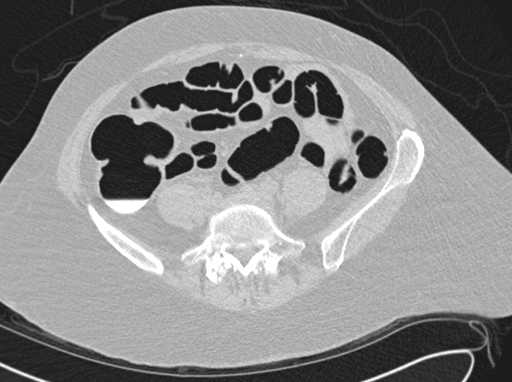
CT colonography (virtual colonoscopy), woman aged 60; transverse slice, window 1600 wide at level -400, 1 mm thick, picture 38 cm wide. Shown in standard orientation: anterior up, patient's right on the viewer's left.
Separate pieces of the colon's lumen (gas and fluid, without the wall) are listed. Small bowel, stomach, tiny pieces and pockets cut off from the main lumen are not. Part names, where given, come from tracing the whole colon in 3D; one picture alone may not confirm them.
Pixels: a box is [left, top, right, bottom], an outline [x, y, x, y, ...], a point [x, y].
Patient supine (lying on the back): fluid settles along the posterior wall.
Level: about 2 cm below the iliac crests. Colon lumen: 4 pieces.
1. Cecum near the ascending colon, on the patient's right: [92, 115, 172, 212]; 3.8 cm wide; 10% of it is fluid, tagged bright, near 790 HU, up to 12 mm deep, fluid at [105, 197, 147, 212].
2. Sigmoid colon, near the midline: [222, 170, 237, 184]; 0.6 cm wide; no fluid.
3. Sigmoid colon, near the midline: outline [281, 117, 288, 118, 298, 132, 292, 152, 255, 176, 244, 178, 232, 168, 228, 160, 244, 139, 263, 129, 269, 132, 273, 121]; 2.8 cm wide; gas only.
4. Sigmoid-descending junction, on the patient's left: [357, 136, 386, 177]; 1.9 cm wide; gas-filled, no fluid.